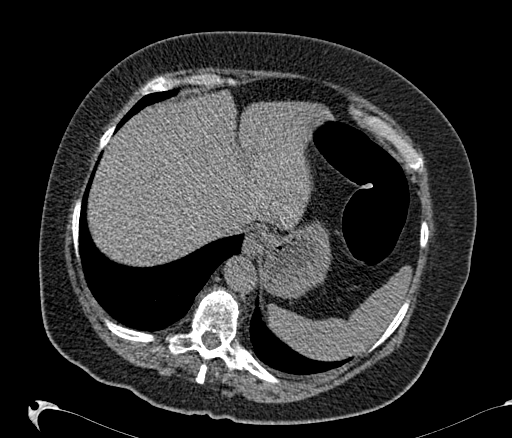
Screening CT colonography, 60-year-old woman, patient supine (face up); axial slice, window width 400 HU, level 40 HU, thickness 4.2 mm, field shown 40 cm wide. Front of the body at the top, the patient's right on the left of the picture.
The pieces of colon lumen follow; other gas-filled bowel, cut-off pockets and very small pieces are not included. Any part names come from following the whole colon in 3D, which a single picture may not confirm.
Boxes give (left top right bottom), outlines (x y x y ...) and points (x y), in pixels.
Level: about 19 cm above the top of the iliac crests. The open lumen of the colon shows in one place.
1. Splenic flexure running into the transverse colon, on the patient's left: outline (332 124 365 136 393 160 405 181 407 205 402 225 390 249 375 260 357 257 344 232 344 214 351 199 360 190 371 190 375 183 358 183 325 156 318 135); 4.5 cm wide; filled with gas.